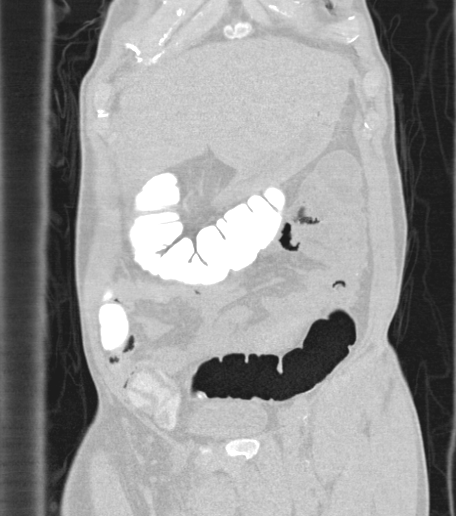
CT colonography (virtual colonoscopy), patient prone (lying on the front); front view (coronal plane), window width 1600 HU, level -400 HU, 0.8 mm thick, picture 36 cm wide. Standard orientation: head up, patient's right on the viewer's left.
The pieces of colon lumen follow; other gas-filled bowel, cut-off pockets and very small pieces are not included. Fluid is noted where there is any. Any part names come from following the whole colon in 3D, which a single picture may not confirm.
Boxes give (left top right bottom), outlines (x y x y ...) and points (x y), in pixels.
Colon lumen: 4 pieces.
| Part | Side | Place | Width | Content |
| --- | --- | --- | --- | --- |
| cecum | on the patient's right | (98 304 128 349) | 2.3 cm | filled with fluid, contrast-tagged, about 710 HU |
| transverse colon | across the midline | outline (268 187 280 189 284 196 281 225 250 263 230 269 222 280 211 284 184 283 152 273 135 259 129 233 137 217 177 214 175 221 182 228 170 244 156 252 164 254 183 239 196 244 201 229 215 225 229 210 250 198 263 197) | 4.0 cm | fluid-filled, almost no gas, tagged (930 HU) |
| transverse colon | on the patient's right | (135 173 178 210) | 2.5 cm | fluid-filled, almost no gas, tagged (880 HU) |
| sigmoid colon near the descending colon | on the patient's left | outline (336 311 344 312 352 320 354 341 346 346 347 353 334 367 310 388 282 399 228 394 210 397 203 390 194 390 194 377 202 364 213 358 221 362 230 354 243 354 245 363 251 354 274 355 275 369 282 374 283 357 294 349 302 349 315 321 327 320) | 3.2 cm | gas |